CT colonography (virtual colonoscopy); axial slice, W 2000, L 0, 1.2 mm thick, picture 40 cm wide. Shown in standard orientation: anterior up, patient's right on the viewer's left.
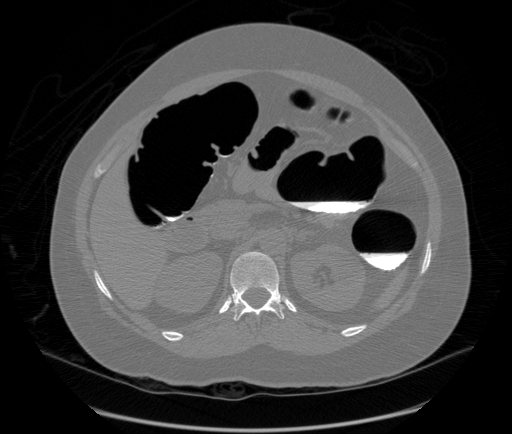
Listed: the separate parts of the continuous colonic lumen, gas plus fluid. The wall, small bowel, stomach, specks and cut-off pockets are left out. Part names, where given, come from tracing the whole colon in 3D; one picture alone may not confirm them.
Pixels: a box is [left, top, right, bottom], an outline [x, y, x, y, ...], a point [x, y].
Patient supine: fluid settles along the back wall.
Level: about 13 cm above the iliac crests. Colon lumen: 4 pieces.
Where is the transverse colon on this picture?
Transverse colon running into the right colic (hepatic) flexure, on the patient's right, outline [232, 82, 246, 86, 256, 101, 257, 114, 249, 133, 227, 154, 221, 153, 217, 144, 209, 144, 216, 159, 201, 162, 212, 171, 188, 209, 166, 215, 147, 204, 160, 221, 155, 225, 144, 223, 132, 203, 128, 172, 131, 157, 136, 163, 140, 159, 138, 150, 144, 147, 145, 128, 163, 109], 5.3 cm wide, gas-filled; some tagged residue lies along the wall; on the patient's left, [277, 136, 383, 213], 4.2 cm wide, 15% of it is fluid, tagged bright, near 1450 HU, up to 12 mm deep, fluid at [288, 199, 368, 213]; on the patient's left, [292, 91, 311, 107], 1.1 cm wide, filled with gas.
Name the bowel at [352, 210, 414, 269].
Descending colon, 4.4 cm wide, fluid fills about 25%, contrast-tagged, about 1380 HU, up to 16 mm deep, fluid at [358, 250, 408, 269].